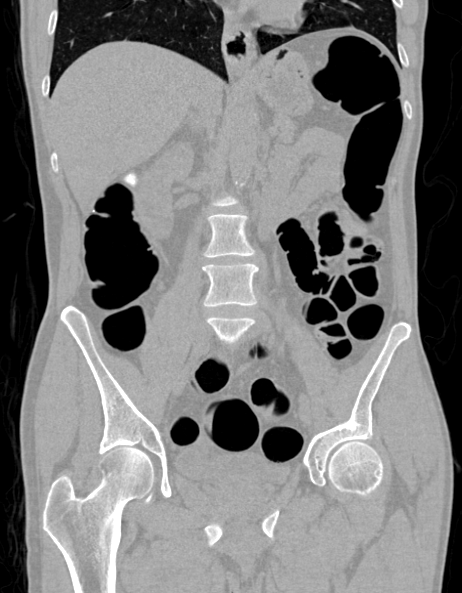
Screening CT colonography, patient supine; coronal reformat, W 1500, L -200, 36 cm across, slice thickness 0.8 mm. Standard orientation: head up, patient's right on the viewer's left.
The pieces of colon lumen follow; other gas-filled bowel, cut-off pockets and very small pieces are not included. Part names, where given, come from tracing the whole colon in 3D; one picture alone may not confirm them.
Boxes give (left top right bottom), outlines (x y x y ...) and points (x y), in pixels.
7 separate pieces of colon lumen.
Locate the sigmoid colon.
On the patient's left, outline (259 379 269 380 275 389 287 399 288 406 284 412 280 413 275 410 275 397 267 404 265 403 257 405 253 402 251 393 252 385), 1.9 cm wide, no fluid; on the patient's left, (262 427 302 461), 2.6 cm wide, filled with gas.
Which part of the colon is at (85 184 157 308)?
Ascending colon near the cecum, 4.8 cm wide, gas only.
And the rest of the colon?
Cecum, on the patient's right, (102 306 144 350), 3.0 cm wide, gas only.
Upper rectum or lowest sigmoid colon, near the midline, (212 399 258 450), 3.5 cm wide, no fluid.
Descending colon running into the splenic flexure, on the patient's left, outline (348 36 375 46 379 57 385 55 399 87 395 98 399 100 402 117 400 131 384 181 374 185 382 190 380 204 368 214 368 219 353 210 343 196 344 168 355 127 363 116 386 102 352 114 342 107 340 98 328 99 313 82 328 64 330 45), 4.5 cm wide, gas-filled, no fluid.
Junction of the sigmoid and descending colon, on the patient's left, (348 304 383 338), 2.4 cm wide, gas only.